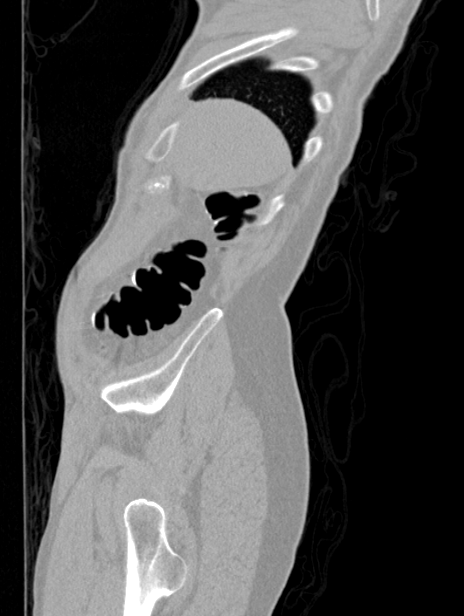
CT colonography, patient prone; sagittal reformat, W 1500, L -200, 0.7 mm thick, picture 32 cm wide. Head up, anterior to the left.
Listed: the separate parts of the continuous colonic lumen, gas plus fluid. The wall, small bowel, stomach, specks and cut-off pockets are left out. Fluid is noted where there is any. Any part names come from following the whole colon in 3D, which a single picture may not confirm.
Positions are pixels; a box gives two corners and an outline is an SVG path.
The plane lies 11 cm left of the midline. Colon lumen: 2 pieces.
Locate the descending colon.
Outline M222 192H226L235 199L248 196H255L258 199L255 205L245 207L242 211L244 215L251 218L241 217V223L235 230L236 233L231 238L226 239L218 237L228 232L215 231V227L220 221L226 219L228 215L225 214L224 216L213 218L206 205L208 197L212 194Z, 1.6 cm wide.
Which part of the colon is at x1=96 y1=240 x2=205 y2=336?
Transverse colon, 2.7 cm wide, gas-filled; some tagged residue lies along the wall.